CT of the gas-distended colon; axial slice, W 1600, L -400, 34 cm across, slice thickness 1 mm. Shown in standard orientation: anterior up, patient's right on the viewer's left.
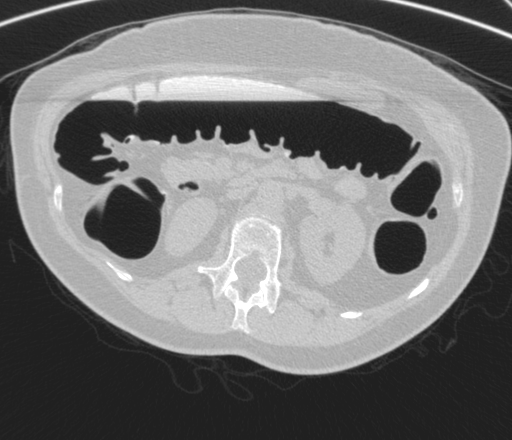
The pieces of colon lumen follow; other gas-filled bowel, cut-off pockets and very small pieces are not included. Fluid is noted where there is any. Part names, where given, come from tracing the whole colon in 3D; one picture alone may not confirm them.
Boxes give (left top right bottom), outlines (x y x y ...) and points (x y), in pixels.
The fluid lies against the front wall of the bowel, so the patient is prone (lying on the front).
Level: about 8 cm above the iliac crests. 4 separate pieces of colon lumen.
1. Transverse colon near the hepatic flexure, across the midline: outline (204 71 315 93 323 102 397 126 411 138 410 150 419 143 397 171 383 177 377 171 363 174 360 161 353 168 329 167 319 149 292 157 282 135 276 144 264 142 266 150 253 128 246 140 227 143 219 124 210 138 196 128 186 142 176 134 161 141 135 133 121 141 101 131 101 146 110 152 90 160 113 158 127 167 106 171 102 176 109 178 99 183 60 163 59 126 93 94); 4.0 cm wide; 25% of it is fluid, tagged bright, near 230 HU, up to 22 mm deep, fluid at (88 71 322 103).
2. Ascending colon near the hepatic flexure, on the patient's right: outline (139 179 147 180 163 198 158 208 159 227 154 245 147 253 140 257 125 257 89 235 85 219 93 209 101 215 110 194 118 186 150 201 137 184); 4.0 cm wide.
3. Descending colon, on the patient's left: (375 222 424 273); 3.3 cm wide.
4. Transverse colon, on the patient's left: outline (425 162 437 170 440 181 426 210 420 215 413 215 396 208 392 203 393 193 418 166); 2.4 cm wide.